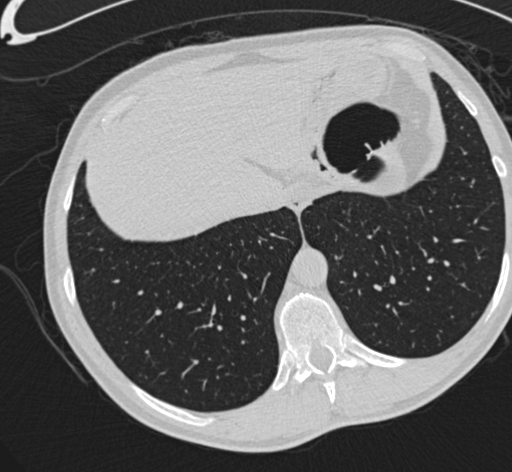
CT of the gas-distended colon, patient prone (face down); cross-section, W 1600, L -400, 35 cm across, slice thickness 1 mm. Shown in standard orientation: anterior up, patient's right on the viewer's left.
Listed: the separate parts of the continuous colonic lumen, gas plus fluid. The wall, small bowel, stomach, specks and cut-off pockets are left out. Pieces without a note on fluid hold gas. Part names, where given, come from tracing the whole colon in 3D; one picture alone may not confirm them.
In pixels: boxes by their left, top, right and bottom edges, outlines as x,y pairs in turn, points as (x, y).
Height: about 17 cm above the iliac crests. Colon lumen: one piece.
1. Left colic (splenic) flexure running into the transverse colon, on the patient's left: outline (364,103,392,113,398,124,395,135,385,142,380,139,379,146,373,149,367,141,363,143,369,151,365,153,365,159,368,161,374,157,381,165,367,180,356,176,357,168,339,171,330,163,324,149,331,119,349,107); 2.7 cm wide.